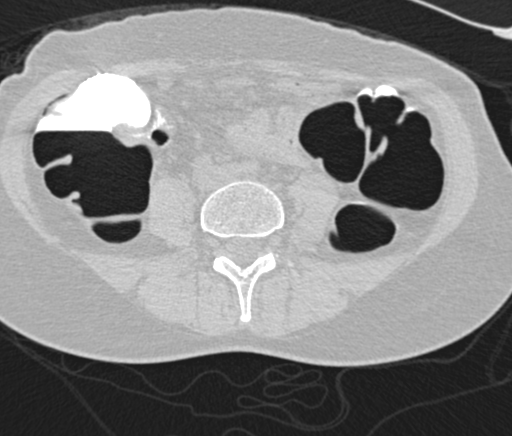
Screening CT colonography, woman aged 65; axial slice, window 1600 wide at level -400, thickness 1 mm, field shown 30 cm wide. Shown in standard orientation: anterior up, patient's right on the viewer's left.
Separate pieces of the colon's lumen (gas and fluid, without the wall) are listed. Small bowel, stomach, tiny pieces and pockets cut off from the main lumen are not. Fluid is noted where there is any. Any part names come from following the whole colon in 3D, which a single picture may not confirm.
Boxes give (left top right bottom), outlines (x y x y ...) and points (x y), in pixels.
Patient prone (face down): fluid settles along the front wall.
The slice lies at the top of the iliac crests. Colon lumen: 5 pieces.
Cecum near the ascending colon, on the patient's right, at (34 74 151 216): 4.1 cm wide, 40% of it is fluid, tagged bright, near 890 HU, up to 35 mm deep, fluid at (37 74 149 133). Ascending colon near the cecum, on the patient's right, at (94 221 139 241): 1.1 cm wide. Transverse colon, on the patient's left, at (300 103 364 181): 3.0 cm wide. Descending colon, on the patient's left, at (331 205 394 251): 2.5 cm wide. Transverse colon, on the patient's left, at (358 86 442 209): 3.8 cm wide, about 5% fluid, tagged bright, near 720 HU, up to 8 mm deep, fluid at (360 86 396 99).